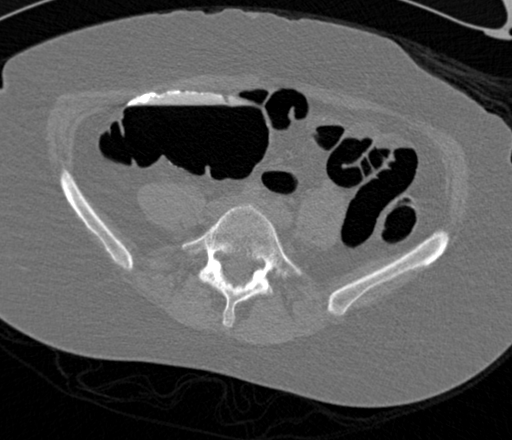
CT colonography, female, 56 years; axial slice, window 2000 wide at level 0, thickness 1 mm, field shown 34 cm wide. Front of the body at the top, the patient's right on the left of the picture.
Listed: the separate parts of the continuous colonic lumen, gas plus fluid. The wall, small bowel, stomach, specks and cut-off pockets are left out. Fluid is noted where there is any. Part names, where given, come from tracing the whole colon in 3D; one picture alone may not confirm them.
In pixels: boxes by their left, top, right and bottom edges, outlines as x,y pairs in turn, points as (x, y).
Patient prone (lying on the front): fluid settles along the front wall.
Height: about 1 cm below the top of the iliac crests. The open lumen of the colon shows in 2 places.
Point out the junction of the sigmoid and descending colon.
On the patient's left, (l=382, t=206, r=414, b=241), 1.8 cm wide.
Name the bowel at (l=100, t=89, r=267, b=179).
Stretch from the ascending colon to the cecum, 5.0 cm wide, about 15% fluid, tagged (450 HU), up to 13 mm deep, fluid at (l=127, t=89, r=243, b=107).